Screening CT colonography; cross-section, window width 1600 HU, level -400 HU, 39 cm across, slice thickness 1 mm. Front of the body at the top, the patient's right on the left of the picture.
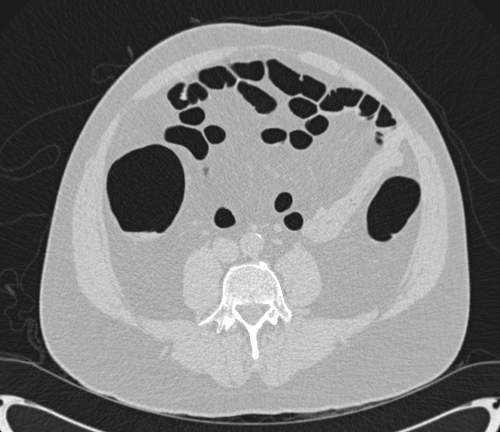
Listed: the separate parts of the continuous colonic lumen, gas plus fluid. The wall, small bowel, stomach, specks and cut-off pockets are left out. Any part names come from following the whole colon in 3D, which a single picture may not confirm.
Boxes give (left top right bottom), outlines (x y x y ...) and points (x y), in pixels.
The fluid lies against the back wall of the bowel, so the patient is supine.
Height: at the top of the iliac crests. Colon lumen: 2 pieces.
1. Upper cecum or lowest ascending colon, on the patient's right: (107 145 184 241); 5.9 cm wide; 5% of it is fluid, not tagged, about 10 HU, up to 9 mm deep, fluid at (125 230 160 241).
2. Descending colon near the sigmoid colon, on the patient's left: (367 177 419 240); 3.1 cm wide; filled with gas.